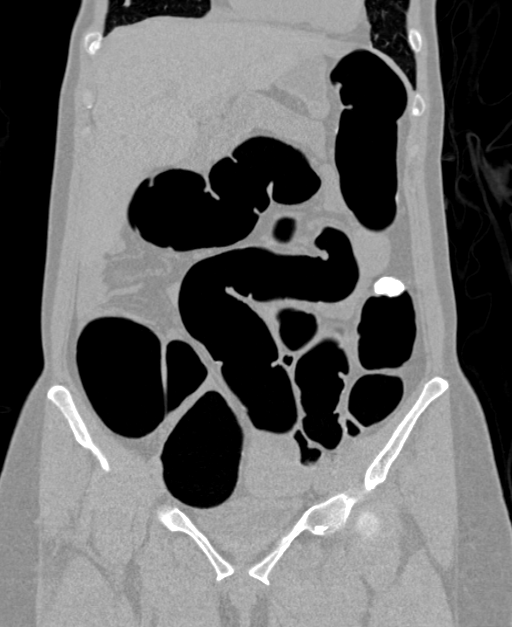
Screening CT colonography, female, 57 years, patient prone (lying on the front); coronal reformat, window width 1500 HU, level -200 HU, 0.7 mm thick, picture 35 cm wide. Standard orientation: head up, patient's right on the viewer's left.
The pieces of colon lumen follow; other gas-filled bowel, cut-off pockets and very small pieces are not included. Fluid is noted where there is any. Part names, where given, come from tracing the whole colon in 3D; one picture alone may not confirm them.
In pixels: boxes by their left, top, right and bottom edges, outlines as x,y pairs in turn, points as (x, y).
The open lumen of the colon shows in 12 places.
1. Ascending colon, on the patient's right: (l=77, t=317, r=164, b=436); 5.6 cm wide.
2. Transverse colon near the hepatic flexure, across the midline: outline (257,137,278,140,300,152,320,181,318,189,299,203,279,203,273,198,274,182,270,180,265,187,268,204,262,211,252,208,257,219,250,232,224,246,179,251,146,240,138,227,131,225,129,207,138,187,146,179,147,186,153,186,157,175,169,170,199,174,204,181,202,190,219,200,211,187,211,168,224,158,237,163,233,152); 4.7 cm wide.
3. Cecum, on the patient's right: (l=161, t=392, r=241, b=507); 5.1 cm wide.
4. Cecum-ascending junction, on the patient's right: outline (173,340,178,340,191,347,204,366,206,374,194,391,187,394,172,410,167,411,168,367,166,356,167,346); 2.4 cm wide.
5. Sigmoid colon, across the midline: outline (325,228,339,230,347,237,357,268,354,287,340,300,311,301,290,296,256,300,250,291,246,296,232,286,224,287,226,294,246,304,266,326,277,352,270,366,283,368,294,400,296,417,286,431,256,427,248,408,226,382,223,361,214,359,185,327,179,308,182,282,194,264,237,249,258,248,278,256,319,257,326,261,327,250,315,242); 4.0 cm wide.
6. Transverse colon, near the midline: (l=274, t=219, r=293, b=240); 1.1 cm wide.
7. Transverse colon, on the patient's left: (l=279, t=309, r=316, b=350); 2.2 cm wide.
8. Sigmoid colon, on the patient's left: (l=295, t=340, r=347, b=448); 2.9 cm wide.
9. Left colic (splenic) flexure running into the transverse colon, on the patient's left: (l=331, t=50, r=406, b=229); 4.1 cm wide.
10. Sigmoid colon, on the patient's left: (l=347, t=421, r=358, b=435); 0.7 cm wide.
11. Sigmoid-descending junction, on the patient's left: (l=349, t=374, r=402, b=426); 3.1 cm wide.
12. Transverse colon, on the patient's left: (l=358, t=277, r=415, b=369); 3.8 cm wide; about 10% fluid, tagged (1350 HU), fluid at (l=374, t=277, r=404, b=296).